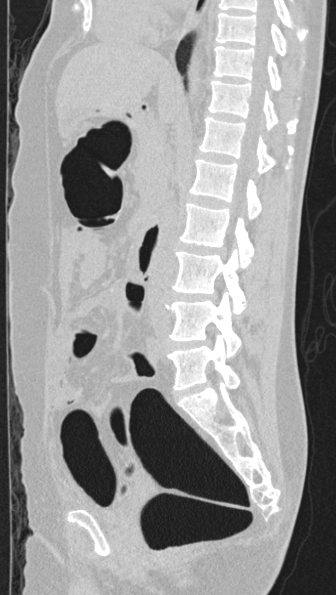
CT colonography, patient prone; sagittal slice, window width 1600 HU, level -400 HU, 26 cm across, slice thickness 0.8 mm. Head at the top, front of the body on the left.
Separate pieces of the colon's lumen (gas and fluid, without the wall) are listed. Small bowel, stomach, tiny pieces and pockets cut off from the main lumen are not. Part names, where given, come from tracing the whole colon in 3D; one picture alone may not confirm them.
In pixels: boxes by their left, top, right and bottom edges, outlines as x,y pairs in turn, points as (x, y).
The plane lies 1 cm right of the midline. 5 separate pieces of colon lumen.
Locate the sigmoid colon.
Outline (77,410,83,411,92,420,97,438,114,473,113,497,105,506,96,502,77,482,64,458,61,439,63,421), 3.0 cm wide, gas only; (l=111, t=410, r=125, b=443), 1.1 cm wide, filled with gas.
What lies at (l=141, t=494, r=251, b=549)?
Rectum, 4.0 cm wide, no fluid.
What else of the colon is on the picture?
Transverse colon, (l=61, t=121, r=130, b=226), 3.9 cm wide, filled with gas.
Upper rectum or lowest sigmoid colon, outline (144,389,159,392,237,476,245,488,248,506,164,486,147,470,130,432,132,402), 4.7 cm wide, no fluid.